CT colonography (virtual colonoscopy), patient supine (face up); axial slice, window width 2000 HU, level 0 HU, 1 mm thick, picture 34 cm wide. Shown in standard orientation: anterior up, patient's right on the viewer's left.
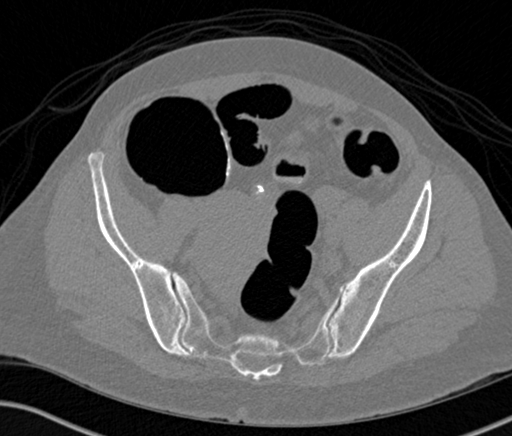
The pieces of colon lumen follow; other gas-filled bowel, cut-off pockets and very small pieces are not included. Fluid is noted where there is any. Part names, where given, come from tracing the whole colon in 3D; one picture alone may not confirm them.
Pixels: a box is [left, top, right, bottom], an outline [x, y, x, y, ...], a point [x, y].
Level: about 7 cm below the top of the iliac crests. 4 separate pieces of colon lumen.
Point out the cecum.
On the patient's right, [126, 97, 226, 195], 6.0 cm wide, gas-filled; some tagged residue lies along the wall.
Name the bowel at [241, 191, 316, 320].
Sigmoid colon near the rectum, 3.1 cm wide.
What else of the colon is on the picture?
Sigmoid colon, near the midline, [277, 161, 304, 175], 0.8 cm wide.
Sigmoid colon near the descending colon, on the patient's left, [344, 131, 398, 176], 1.9 cm wide.